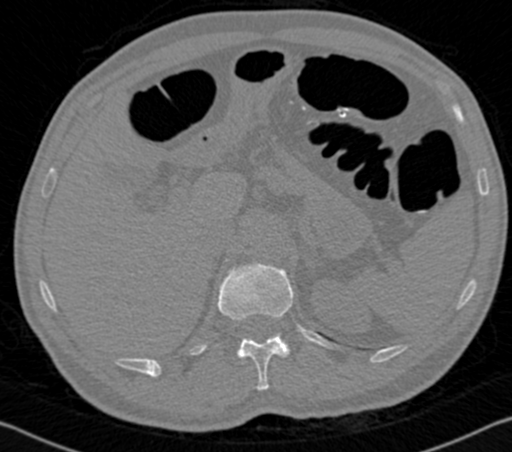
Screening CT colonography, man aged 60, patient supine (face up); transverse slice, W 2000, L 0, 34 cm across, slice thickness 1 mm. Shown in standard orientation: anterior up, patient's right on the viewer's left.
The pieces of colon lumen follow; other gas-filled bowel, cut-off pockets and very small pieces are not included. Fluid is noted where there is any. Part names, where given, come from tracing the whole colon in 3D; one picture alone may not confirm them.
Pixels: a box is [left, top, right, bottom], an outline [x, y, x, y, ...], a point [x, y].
Height: about 13 cm above the iliac crests. The open lumen of the colon shows in 4 places.
1. Hepatic flexure, on the patient's right: [130, 70, 215, 140]; 2.9 cm wide.
2. Transverse colon, on the patient's left: [298, 55, 407, 118]; 3.3 cm wide.
3. Left colic (splenic) flexure running into the transverse colon, on the patient's left: outline [333, 123, 375, 135, 380, 140, 376, 148, 390, 150, 390, 154, 382, 161, 387, 171, 387, 190, 383, 197, 368, 194, 369, 181, 363, 188, 356, 186, 355, 176, 364, 167, 365, 161, 352, 169, 340, 168, 338, 160, 348, 151, 345, 147, 340, 147, 329, 156, 323, 156, 322, 152, 329, 141, 312, 142, 312, 131, 321, 125]; 1.9 cm wide.
4. Left colic (splenic) flexure, on the patient's left: [399, 131, 459, 210]; 3.3 cm wide.